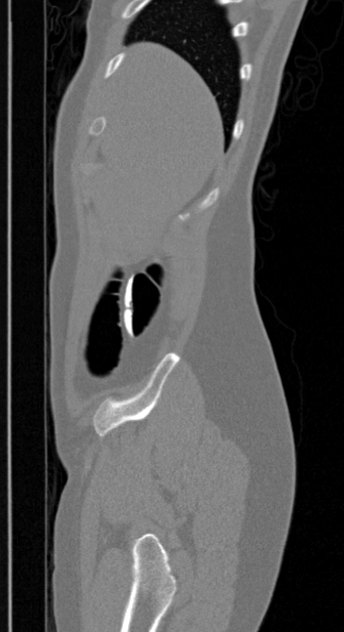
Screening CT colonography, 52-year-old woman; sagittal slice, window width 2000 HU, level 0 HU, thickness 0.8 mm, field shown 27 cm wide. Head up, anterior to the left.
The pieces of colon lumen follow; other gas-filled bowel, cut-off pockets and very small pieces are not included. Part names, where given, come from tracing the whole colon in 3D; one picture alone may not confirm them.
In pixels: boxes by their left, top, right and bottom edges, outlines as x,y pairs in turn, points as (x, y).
Position: prone (lying on the front), as the fluid layers on the anterior side.
The plane lies 13 cm right of the midline. The open lumen of the colon shows in 3 places.
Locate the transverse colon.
(l=86, t=281, r=121, b=374), 2.5 cm wide, no fluid; transverse colon running into the ascending colon, (l=123, t=273, r=159, b=335), 2.5 cm wide, about 25% fluid, tagged (1010 HU), up to 9 mm deep, fluid at (l=124, t=278, r=134, b=306) and (l=123, t=309, r=133, b=333).
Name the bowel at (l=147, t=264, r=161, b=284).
Ascending colon, 1.0 cm wide, gas-filled, no fluid.